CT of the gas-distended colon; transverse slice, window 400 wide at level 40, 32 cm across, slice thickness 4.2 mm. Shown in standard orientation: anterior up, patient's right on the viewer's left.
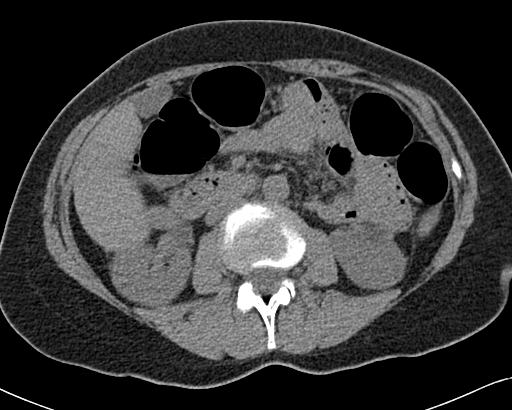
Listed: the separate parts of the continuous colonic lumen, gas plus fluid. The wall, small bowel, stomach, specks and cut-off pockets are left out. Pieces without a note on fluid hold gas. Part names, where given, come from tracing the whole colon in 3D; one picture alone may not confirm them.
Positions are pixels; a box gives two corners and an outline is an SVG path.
Patient supine (lying on the back): fluid settles along the posterior wall.
The slice lies about 5 cm above the top of the iliac crests. Colon lumen: 4 pieces.
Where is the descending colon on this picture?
On the patient's left, x1=399 y1=145 x2=445 y2=199, 2.6 cm wide.
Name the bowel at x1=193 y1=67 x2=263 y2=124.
Transverse colon near the right colic (hepatic) flexure, 3.5 cm wide.
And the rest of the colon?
Ascending colon near the right colic (hepatic) flexure, on the patient's right, x1=142 y1=100 x2=218 y2=188, 3.5 cm wide, about 15% fluid, not tagged, about 30 HU, up to 11 mm deep, fluid at x1=148 y1=171 x2=193 y2=188.
Transverse colon, on the patient's left, x1=351 y1=95 x2=411 y2=154, 3.2 cm wide.